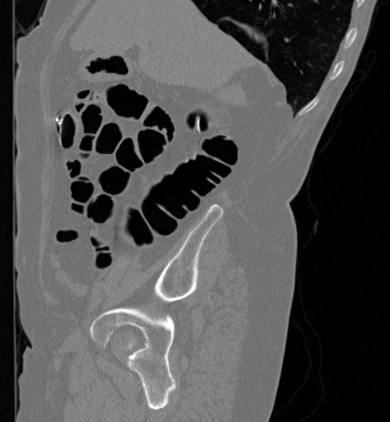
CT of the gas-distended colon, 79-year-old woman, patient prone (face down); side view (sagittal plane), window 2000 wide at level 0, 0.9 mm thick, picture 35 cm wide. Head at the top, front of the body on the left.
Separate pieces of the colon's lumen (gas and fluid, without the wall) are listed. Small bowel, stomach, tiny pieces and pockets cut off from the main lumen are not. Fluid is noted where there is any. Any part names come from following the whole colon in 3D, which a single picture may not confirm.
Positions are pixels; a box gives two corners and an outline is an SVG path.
The plane lies 7 cm right of the midline. Colon lumen: 6 pieces.
1. Transverse colon: x1=55 y1=114 x2=74 y2=147; 1.4 cm wide; both gas and fluid.
2. Cecum: outline M132 209L138 212L146 224L152 237L151 241L138 244L130 231L128 230V223L129 219L131 218L130 212Z; 1.6 cm wide.
3. Stretch from the ascending colon to the cecum: outline M198 155L227 166L230 171L222 176L210 170L219 182L206 176V180L214 185L210 190L200 195L191 189L199 199L198 204L193 209L182 204L186 212L180 218L156 203L176 223L173 230L162 234L147 220L142 209L143 202L164 177L173 174L189 160H195Z; 2.9 cm wide.
4. Right colic (hepatic) flexure: x1=188 y1=114 x2=194 y2=126; 0.7 cm wide.
5. Right colic (hepatic) flexure: x1=200 y1=115 x2=206 y2=130; 0.7 cm wide; gas-filled; some tagged residue lies along the wall.
6. Ascending colon near the right colic (hepatic) flexure: outline M217 136H223V140L231 141L235 145L236 159L233 164H229L219 157L211 155L202 148L203 143L206 140H210Z; 1.8 cm wide.